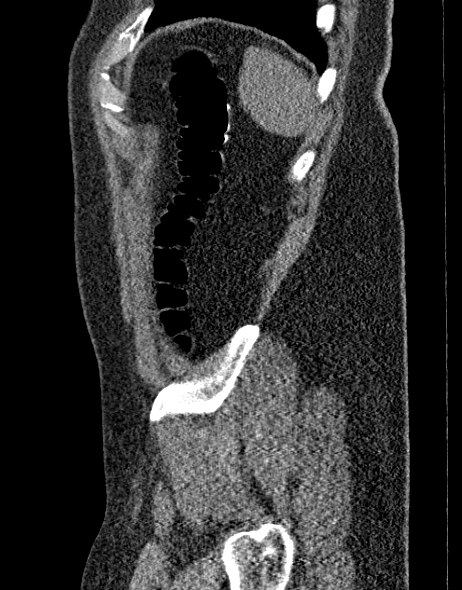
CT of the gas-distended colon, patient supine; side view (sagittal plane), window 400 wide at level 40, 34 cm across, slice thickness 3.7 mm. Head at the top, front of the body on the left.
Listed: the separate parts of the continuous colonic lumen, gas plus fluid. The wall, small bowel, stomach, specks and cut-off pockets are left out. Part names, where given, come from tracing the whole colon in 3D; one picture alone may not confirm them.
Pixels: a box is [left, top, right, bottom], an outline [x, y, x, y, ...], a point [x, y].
The plane lies 13 cm left of the midline. The open lumen of the colon shows in 5 places.
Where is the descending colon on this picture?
Outline [178, 197, 189, 198, 201, 208, 200, 213, 198, 215, 193, 215, 188, 210, 183, 211, 184, 216, 182, 216, 181, 219, 190, 224, 191, 227, 186, 234, 186, 242, 184, 244, 175, 241, 171, 244, 157, 244, 156, 242, 162, 241, 163, 237, 157, 234, 156, 231, 164, 224, 162, 219, 171, 213, 169, 206, 171, 205, 178, 209, 181, 207, 176, 201], 1.8 cm wide, no fluid; [157, 250, 184, 282], 1.6 cm wide, filled with gas; [160, 287, 183, 305], 1.1 cm wide, no fluid; descending colon near the sigmoid colon, [164, 313, 184, 331], 1.2 cm wide, gas-filled, no fluid; descending colon running into the splenic flexure, outline [195, 55, 223, 86, 226, 121, 218, 146, 206, 150, 209, 154, 216, 153, 219, 160, 215, 170, 204, 175, 216, 184, 204, 199, 180, 188, 188, 182, 186, 179, 194, 178, 193, 174, 183, 173, 180, 164, 187, 162, 181, 155, 185, 150, 179, 145, 185, 138, 182, 131, 191, 124, 181, 121, 178, 101, 184, 95, 175, 93, 172, 87, 180, 72, 179, 66], 3.1 cm wide, gas, with bright residue at its wall.